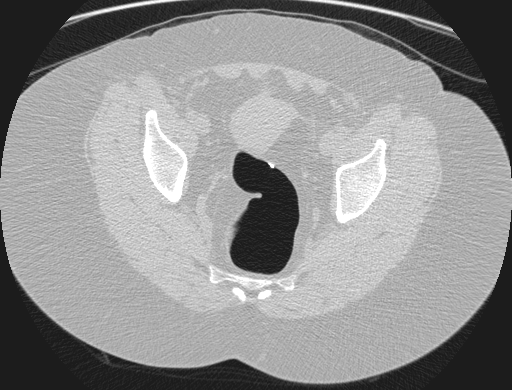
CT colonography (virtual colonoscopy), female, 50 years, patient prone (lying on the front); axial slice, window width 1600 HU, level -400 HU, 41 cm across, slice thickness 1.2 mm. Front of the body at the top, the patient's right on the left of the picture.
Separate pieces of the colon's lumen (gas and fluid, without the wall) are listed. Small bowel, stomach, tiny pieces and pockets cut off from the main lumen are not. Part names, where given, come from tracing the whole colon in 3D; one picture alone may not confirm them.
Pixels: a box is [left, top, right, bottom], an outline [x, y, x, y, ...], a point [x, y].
Level: about 10 cm below the top of the iliac crests. One piece of colon lumen.
1. Rectum near the sigmoid colon, near the midline: [230, 153, 298, 273]; 4.5 cm wide; gas only.